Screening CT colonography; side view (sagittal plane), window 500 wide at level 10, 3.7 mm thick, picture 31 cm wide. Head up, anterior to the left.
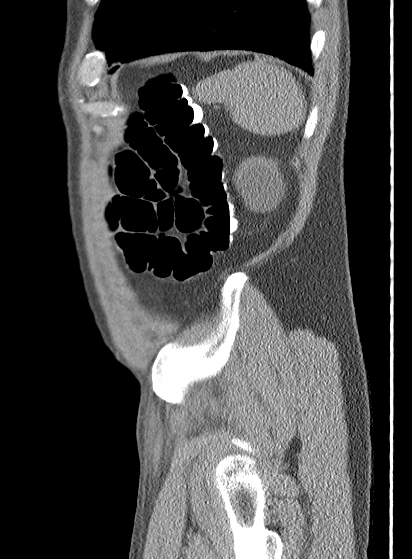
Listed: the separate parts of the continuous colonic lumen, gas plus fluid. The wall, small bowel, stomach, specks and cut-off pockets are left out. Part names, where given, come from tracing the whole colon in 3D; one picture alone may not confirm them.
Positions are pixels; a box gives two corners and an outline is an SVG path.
Patient supine: fluid settles along the back wall.
The plane lies 11 cm left of the midline. One piece of colon lumen.
1. Descending colon near the splenic flexure: outline M160 79L183 85L200 108V120L186 125H201L202 138H211L208 155L220 162L223 201L236 222L227 245L207 251L209 266L181 279L173 267L157 275L149 260L134 269L116 238H172L187 256L188 237L210 234L206 221L219 215L208 211L217 201L204 204L193 195L194 181L179 152L160 134L159 124L147 119L151 108L140 105L141 88Z; 2.9 cm wide; about 5% fluid, tagged (1110 HU), fluid at x1=179 y1=85 x2=201 y2=123 and x1=227 y1=205 x2=236 y2=240.